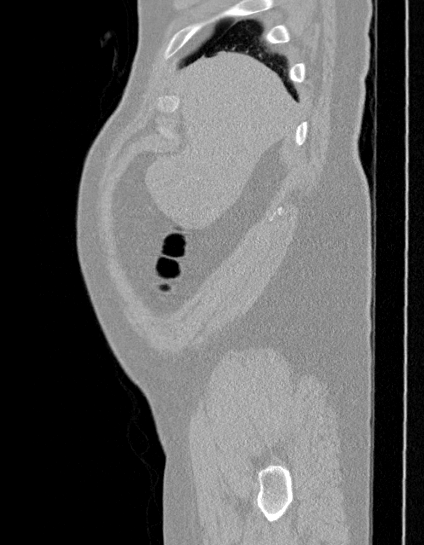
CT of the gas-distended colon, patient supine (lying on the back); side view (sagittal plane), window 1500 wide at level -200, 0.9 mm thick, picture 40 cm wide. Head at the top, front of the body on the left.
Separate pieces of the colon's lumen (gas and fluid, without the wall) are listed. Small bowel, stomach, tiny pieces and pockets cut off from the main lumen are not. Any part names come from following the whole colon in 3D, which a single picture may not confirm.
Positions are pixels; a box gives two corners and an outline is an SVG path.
The plane lies 16 cm right of the midline. Colon lumen: 2 pieces.
1. Ascending colon: x1=157 y1=258 x2=178 y2=277; 1.6 cm wide; gas only.
2. Ascending colon: x1=163 y1=235 x2=184 y2=256; 1.6 cm wide; filled with gas.